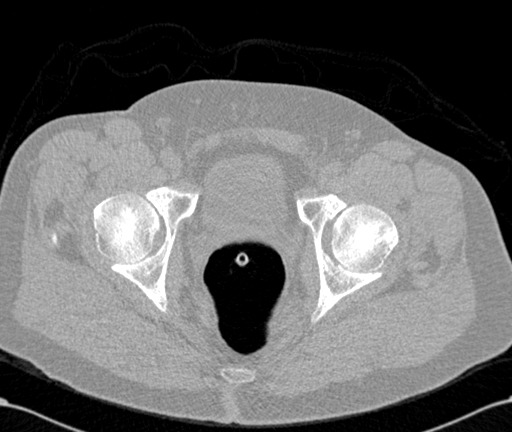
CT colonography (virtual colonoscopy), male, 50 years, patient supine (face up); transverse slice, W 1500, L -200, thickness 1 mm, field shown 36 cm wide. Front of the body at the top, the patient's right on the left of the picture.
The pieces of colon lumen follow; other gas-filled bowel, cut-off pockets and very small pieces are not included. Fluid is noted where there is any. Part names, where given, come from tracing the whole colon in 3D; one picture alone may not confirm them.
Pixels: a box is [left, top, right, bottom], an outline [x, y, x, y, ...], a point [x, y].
Height: about 15 cm below the iliac crests. The open lumen of the colon shows in one place.
1. Rectum, near the midline: [204, 243, 284, 353]; 5.0 cm wide.
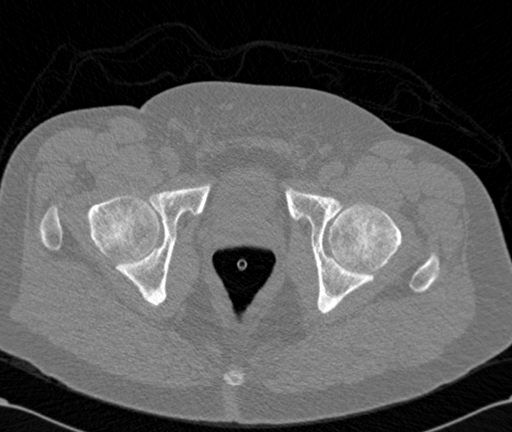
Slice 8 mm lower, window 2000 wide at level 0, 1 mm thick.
The open lumen of the colon shows in one place.
1. Rectum, near the midline: outline [237, 248, 271, 252, 274, 257, 269, 275, 253, 294, 249, 303, 238, 313, 213, 261, 216, 252]; 3.1 cm wide.
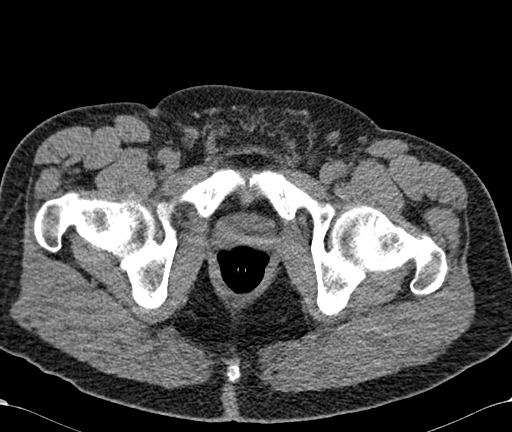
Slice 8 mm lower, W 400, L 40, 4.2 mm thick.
Colon lumen: one piece.
1. Rectum, near the midline: [219, 249, 267, 289]; 2.7 cm wide.